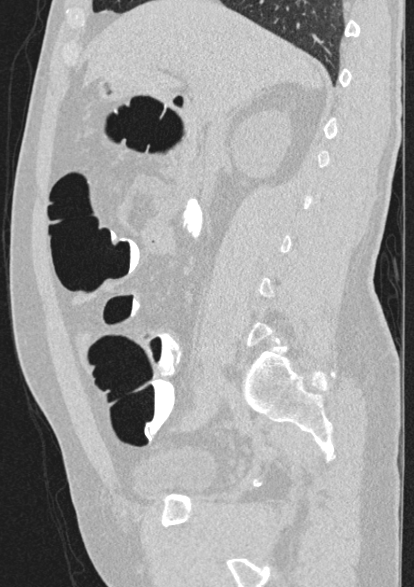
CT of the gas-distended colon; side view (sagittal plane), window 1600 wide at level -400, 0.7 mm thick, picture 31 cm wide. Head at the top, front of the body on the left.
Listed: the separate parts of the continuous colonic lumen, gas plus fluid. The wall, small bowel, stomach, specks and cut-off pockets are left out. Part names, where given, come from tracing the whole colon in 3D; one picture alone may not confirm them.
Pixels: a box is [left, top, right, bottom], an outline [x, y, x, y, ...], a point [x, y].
Position: supine, as the fluid layers on the back side.
The plane lies 4 cm right of the midline. Colon lumen: 3 pieces.
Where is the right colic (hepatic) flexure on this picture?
[106, 96, 182, 152], 2.9 cm wide, no fluid.
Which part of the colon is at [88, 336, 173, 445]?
Cecum, 3.9 cm wide, fluid fills about 20%, contrast-tagged, about 940 HU, up to 22 mm deep, fluid at [144, 378, 173, 441].
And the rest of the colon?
Transverse colon, outline [70, 173, 85, 179, 90, 214, 97, 220, 97, 228, 114, 234, 110, 239, 113, 246, 123, 239, 132, 239, 140, 254, 131, 271, 107, 277, 90, 291, 65, 287, 53, 262, 49, 226, 63, 220, 50, 219, 48, 207, 54, 203, 50, 194, 53, 186], 4.5 cm wide, 5% of it is fluid, tagged (1080 HU), fluid at [122, 238, 140, 271].